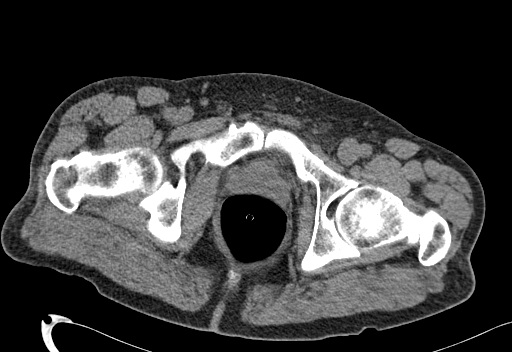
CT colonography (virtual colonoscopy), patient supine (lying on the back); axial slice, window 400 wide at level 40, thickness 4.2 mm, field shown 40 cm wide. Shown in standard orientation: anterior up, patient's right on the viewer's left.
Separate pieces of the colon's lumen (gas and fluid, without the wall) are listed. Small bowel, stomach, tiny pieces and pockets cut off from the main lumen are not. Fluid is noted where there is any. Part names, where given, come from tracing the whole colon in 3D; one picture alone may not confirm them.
Positions are pixels; a box gives two corners and an outline is an SVG path.
Level: about 17 cm below the iliac crests. The open lumen of the colon shows in one place.
1. Rectum, near the midline: x1=222 y1=198 x2=284 y2=257; 4.3 cm wide.